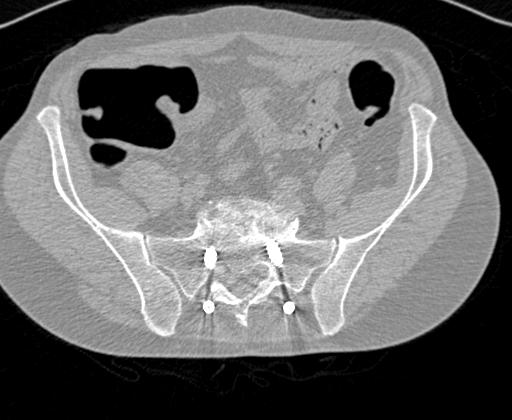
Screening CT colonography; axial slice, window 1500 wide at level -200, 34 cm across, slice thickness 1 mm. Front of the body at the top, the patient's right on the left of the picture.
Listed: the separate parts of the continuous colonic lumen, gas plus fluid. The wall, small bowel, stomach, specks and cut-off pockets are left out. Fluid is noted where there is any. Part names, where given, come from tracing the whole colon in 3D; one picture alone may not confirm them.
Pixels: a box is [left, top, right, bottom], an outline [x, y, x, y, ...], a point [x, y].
Patient prone (lying on the front): fluid settles along the front wall.
Level: about 6 cm below the iliac crests. 3 separate pieces of colon lumen.
1. Cecum near the ascending colon, on the patient's right: [78, 49, 197, 148]; 3.7 cm wide; about 10% fluid, not tagged, about 40 HU, up to 14 mm deep, fluid at [90, 49, 135, 69] and [167, 55, 182, 68].
2. Ascending colon near the cecum, on the patient's right: [91, 144, 125, 164]; 1.2 cm wide.
3. Sigmoid colon, on the patient's left: outline [366, 61, 372, 61, 379, 65, 380, 69, 389, 74, 393, 80, 388, 109, 370, 125, 365, 124, 366, 120, 372, 118, 381, 108, 373, 104, 365, 105, 362, 109, 359, 108, 355, 103, 349, 79, 352, 70, 359, 63]; 2.5 cm wide.